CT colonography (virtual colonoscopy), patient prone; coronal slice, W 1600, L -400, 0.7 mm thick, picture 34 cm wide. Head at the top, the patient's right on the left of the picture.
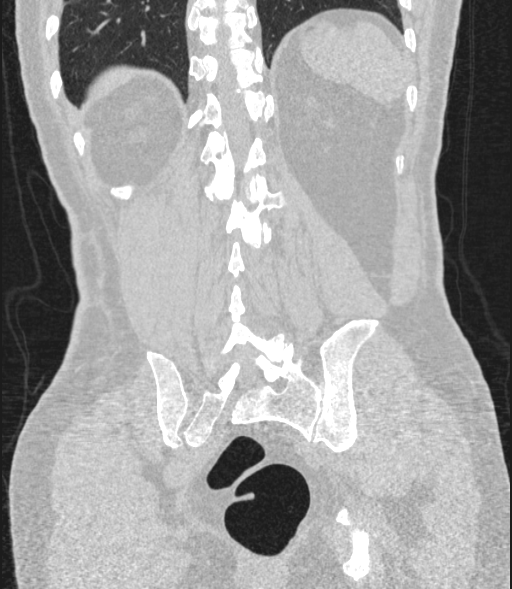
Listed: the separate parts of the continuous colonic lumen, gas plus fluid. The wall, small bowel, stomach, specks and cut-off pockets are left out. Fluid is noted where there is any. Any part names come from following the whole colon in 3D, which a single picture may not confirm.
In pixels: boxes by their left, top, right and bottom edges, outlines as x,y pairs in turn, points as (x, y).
Colon lumen: 2 pieces.
| Part | Side | Place | Width |
| --- | --- | --- | --- |
| upper rectum or lowest sigmoid colon | near the midline | outline (241,436,251,438,259,444,263,450,263,457,244,469,228,486,211,487,207,480,209,473,223,452,236,438) | 2.0 cm |
| rectum | - | (l=225, t=465, r=309, b=554) | 3.7 cm |